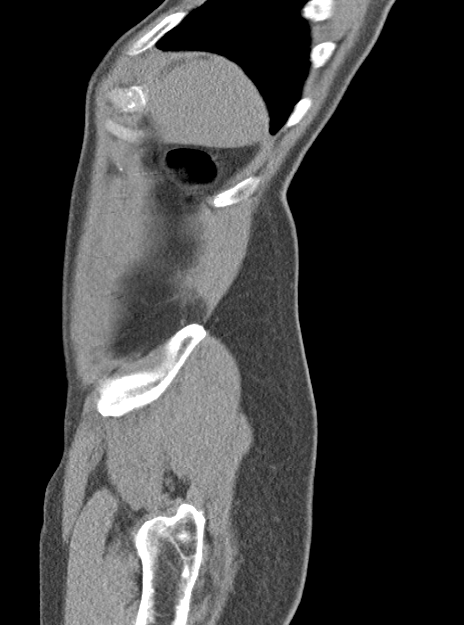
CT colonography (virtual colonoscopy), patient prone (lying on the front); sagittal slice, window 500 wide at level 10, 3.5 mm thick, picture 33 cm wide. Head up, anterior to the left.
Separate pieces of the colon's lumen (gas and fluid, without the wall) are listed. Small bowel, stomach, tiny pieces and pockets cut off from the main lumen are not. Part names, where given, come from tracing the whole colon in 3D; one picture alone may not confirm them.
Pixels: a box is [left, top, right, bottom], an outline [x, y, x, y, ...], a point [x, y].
The plane lies 13 cm left of the midline. The open lumen of the colon shows in one place.
Descending colon at outline [178, 149, 193, 150, 204, 154, 207, 157, 206, 161, 212, 166, 211, 173, 207, 177, 205, 177, 204, 175, 200, 174, 200, 172, 197, 169, 196, 163, 189, 160, 172, 162, 170, 160, 171, 151]: 0.9 cm wide, no fluid.